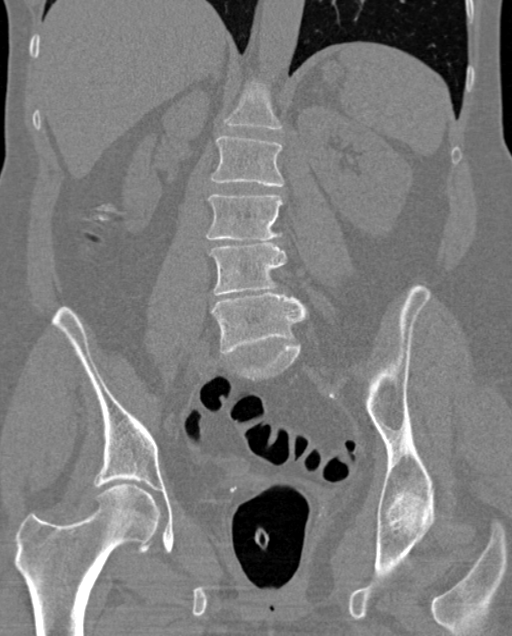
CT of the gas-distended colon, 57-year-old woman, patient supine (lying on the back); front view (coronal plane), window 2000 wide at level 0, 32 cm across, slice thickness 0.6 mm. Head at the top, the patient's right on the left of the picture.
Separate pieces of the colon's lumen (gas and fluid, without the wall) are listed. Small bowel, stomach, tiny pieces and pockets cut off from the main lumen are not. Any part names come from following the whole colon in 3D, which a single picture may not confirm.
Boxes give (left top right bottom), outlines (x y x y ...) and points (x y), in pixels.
Colon lumen: 6 pieces.
| Part | Side | Place | Width | Content |
| --- | --- | --- | --- | --- |
| sigmoid colon | near the midline | (231 395 262 420) | 1.3 cm | no fluid |
| rectum | near the midline | (233 488 307 586) | 4.4 cm | no fluid |
| sigmoid colon | near the midline | outline (259 424 261 427 266 425 269 426 269 433 265 445 266 449 272 446 278 438 280 431 284 431 286 434 287 457 280 464 275 464 268 458 258 455 250 447 246 433 248 430) | 1.2 cm | filled with gas |
| sigmoid colon | on the patient's left | (296 438 306 456) | 0.6 cm | filled with gas |
| sigmoid colon | on the patient's left | (306 450 319 469) | 0.8 cm | gas-filled, no fluid |
| sigmoid colon | on the patient's left | (324 458 347 480) | 1.1 cm | gas-filled, no fluid |